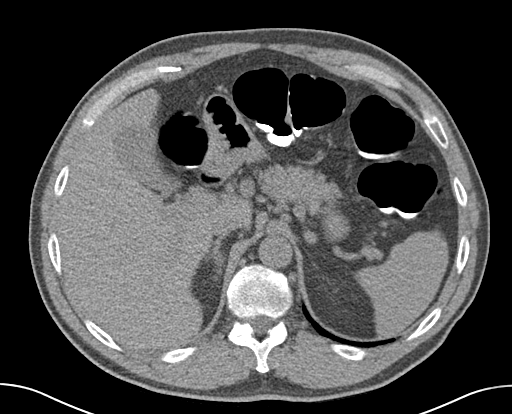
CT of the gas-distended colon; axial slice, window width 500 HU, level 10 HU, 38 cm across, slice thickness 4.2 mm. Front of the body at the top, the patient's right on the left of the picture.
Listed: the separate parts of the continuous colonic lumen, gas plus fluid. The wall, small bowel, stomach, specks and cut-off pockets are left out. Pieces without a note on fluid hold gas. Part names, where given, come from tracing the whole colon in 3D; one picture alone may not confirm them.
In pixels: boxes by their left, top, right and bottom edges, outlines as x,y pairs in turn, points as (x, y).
Patient supine (lying on the back): fluid settles along the back wall.
Level: about 16 cm above the top of the iliac crests. Colon lumen: 4 pieces.
Right colic (hepatic) flexure, on the patient's right, at (l=162, t=118, r=205, b=163): 2.5 cm wide. Transverse colon, near the midline, at outline (267,69,279,71,278,80,283,84,286,81,281,121,290,134,295,128,291,82,297,75,337,86,344,97,339,113,321,124,308,125,286,145,272,142,268,133,256,124,256,119,247,115,234,98,234,86,240,77): 3.5 cm wide, fluid fills about 10%, tagged (1260 HU), fluid at (l=256, t=120, r=303, b=145). Left colic (splenic) flexure, on the patient's left, at (l=352, t=96, r=413, b=150): 3.6 cm wide, gas, with bright residue at its wall. Descending colon near the left colic (splenic) flexure, on the patient's left, at (l=359, t=162, r=435, b=217): 3.2 cm wide, 5% of it is fluid, tagged (630 HU), fluid at (l=381, t=204, r=415, b=217).
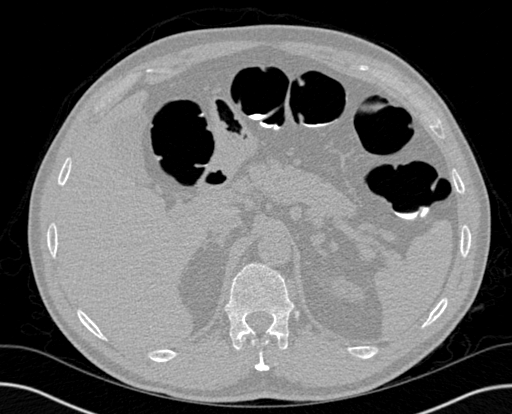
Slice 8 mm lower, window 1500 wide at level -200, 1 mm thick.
6 separate pieces of colon lumen.
Right colic (hepatic) flexure, on the patient's right, at (l=151, t=100, r=213, b=184): 4.0 cm wide. Transverse colon, near the midline, at (l=231, t=67, r=288, b=120): 3.0 cm wide, fluid fills about 5%, tagged (1380 HU), up to 6 mm deep, fluid at (l=248, t=113, r=265, b=120). Transverse colon, near the midline, at outline (282,106,282,123,277,128,263,126,263,121,273,115): 1.0 cm wide, 30% of it is fluid, tagged bright, near 950 HU, up to 5 mm deep, fluid at (l=262, t=122, r=278, b=128). Transverse colon, on the patient's left, at (l=290, t=71, r=344, b=123): 3.4 cm wide, gas-filled; some tagged residue lies along the wall. Left colic (splenic) flexure running into the transverse colon, on the patient's left, at (l=354, t=106, r=413, b=154): 3.2 cm wide. Descending colon near the left colic (splenic) flexure, on the patient's left, at outline (414,161,423,162,435,170,437,175,429,185,432,192,440,179,449,183,450,191,444,198,432,201,425,215,404,218,396,214,391,201,369,187,366,178,377,167,390,165,396,170,399,165,408,165): 3.2 cm wide, 10% of it is fluid, tagged (660 HU), up to 10 mm deep, fluid at (l=396, t=205, r=429, b=218).
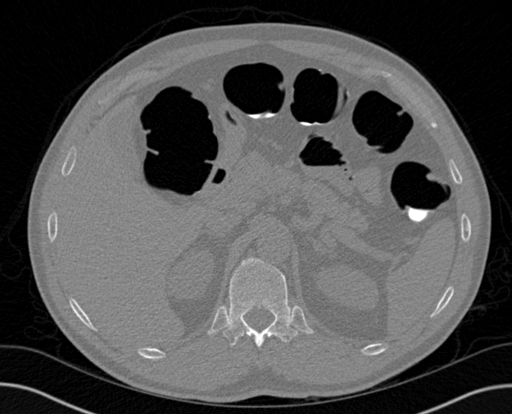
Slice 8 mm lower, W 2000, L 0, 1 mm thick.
5 separate pieces of colon lumen.
Right colic (hepatic) flexure, on the patient's right, at (l=141, t=87, r=217, b=194): 4.4 cm wide. Transverse colon, near the midline, at (l=224, t=63, r=284, b=118): 3.5 cm wide, 5% of it is fluid, contrast-tagged, about 710 HU, up to 7 mm deep, fluid at (l=248, t=110, r=274, b=118). Transverse colon, on the patient's left, at (l=291, t=69, r=337, b=122): 3.1 cm wide, gas-filled; some tagged residue lies along the wall. Transverse colon near the left colic (splenic) flexure, on the patient's left, at outline (370,91,377,92,398,105,401,109,395,113,397,116,406,113,412,120,409,130,394,150,380,151,383,146,369,144,368,138,359,133,354,125,355,107,359,99): 3.1 cm wide. Descending colon near the left colic (splenic) flexure, on the patient's left, at outline (405,162,423,165,429,171,424,176,428,181,436,182,446,193,447,186,449,188,447,198,430,208,421,220,412,219,408,213,408,205,401,207,392,192,393,174,396,168): 2.7 cm wide, about 10% fluid, contrast-tagged, about 1160 HU, up to 12 mm deep, fluid at (l=408, t=205, r=429, b=220).